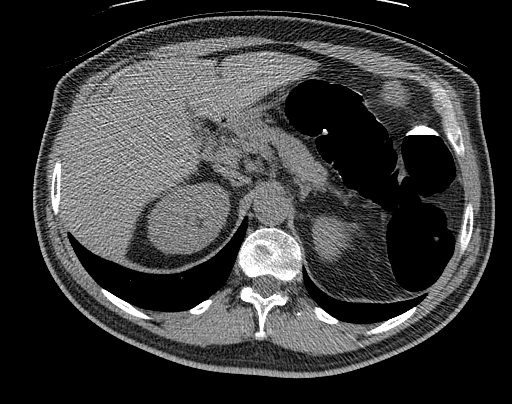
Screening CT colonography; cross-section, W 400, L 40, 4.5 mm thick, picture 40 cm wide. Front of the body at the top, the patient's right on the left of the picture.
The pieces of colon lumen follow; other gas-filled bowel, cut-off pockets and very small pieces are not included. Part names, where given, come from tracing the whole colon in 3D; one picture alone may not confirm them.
Pixels: a box is [left, top, right, bottom], an outline [x, y, x, y, ...], a point [x, y].
The fluid lies against the anterior wall of the bowel, so the patient is prone.
Level: about 16 cm above the iliac crests. 4 separate pieces of colon lumen.
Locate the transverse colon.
On the patient's left, outline [305, 82, 323, 82, 326, 87, 339, 85, 358, 95, 355, 109, 364, 109, 385, 130, 387, 135, 380, 144, 385, 146, 389, 142, 395, 157, 393, 168, 386, 175, 389, 179, 395, 173, 394, 208, 386, 208, 350, 187, 334, 166, 335, 161, 324, 158, 317, 139, 330, 134, 327, 127, 310, 134, 294, 123, 288, 108, 289, 97], 4.1 cm wide, filled with gas; on the patient's left, [399, 182, 415, 204], 1.0 cm wide, gas only; on the patient's left, [402, 127, 452, 194], 3.2 cm wide, fluid fills about 10%, tagged (1170 HU), up to 8 mm deep, fluid at [408, 127, 437, 136].
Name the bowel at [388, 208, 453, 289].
Descending colon, 3.9 cm wide, filled with gas.